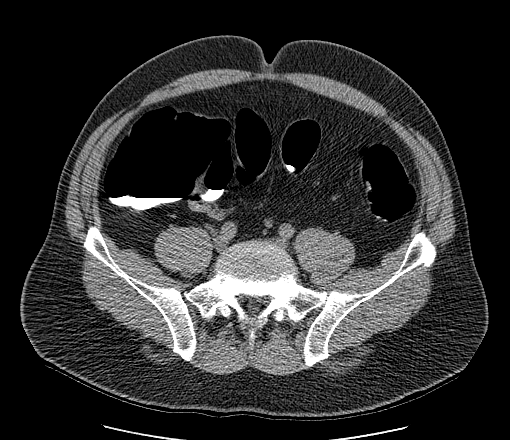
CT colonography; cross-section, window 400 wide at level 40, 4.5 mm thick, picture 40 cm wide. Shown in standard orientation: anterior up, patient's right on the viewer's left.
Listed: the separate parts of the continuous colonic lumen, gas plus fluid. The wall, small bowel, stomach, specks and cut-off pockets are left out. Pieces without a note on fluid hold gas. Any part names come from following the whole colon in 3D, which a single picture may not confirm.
Positions are pixels; a box gives two corners and an outline is an SVG path.
Patient supine (lying on the back): fluid settles along the posterior wall.
Height: about 3 cm below the top of the iliac crests. The open lumen of the colon shows in 6 places.
| Part | Side | Place | Width | Content |
| --- | --- | --- | --- | --- |
| ascending colon | on the patient's right | outline M164 108L174 112V123L185 113L209 121L223 120L228 133L192 179L191 189L180 199L143 209L112 201L105 182L120 147L131 139L133 127L147 113Z | 5.8 cm | 10% of it is fluid, tagged (980 HU), up to 12 mm deep, fluid at x1=110 y1=194 x2=179 y2=209 |
| cecum near the ascending colon | on the patient's right | outline M227 144L232 169L231 175L223 186L222 192L216 198L208 199V185L205 179L219 152Z | 1.7 cm | 15% of it is fluid, contrast-tagged, about 1050 HU, up to 11 mm deep, fluid at x1=207 y1=186 x2=222 y2=199 |
| sigmoid colon | near the midline | x1=236 y1=109 x2=269 y2=173 | 2.5 cm | gas |
| sigmoid colon | near the midline | x1=238 y1=170 x2=252 y2=182 | 0.7 cm | gas |
| sigmoid colon | on the patient's left | x1=283 y1=121 x2=319 y2=169 | 2.5 cm | gas |
| junction of the sigmoid and descending colon | on the patient's left | x1=364 y1=146 x2=412 y2=218 | 2.7 cm | gas |
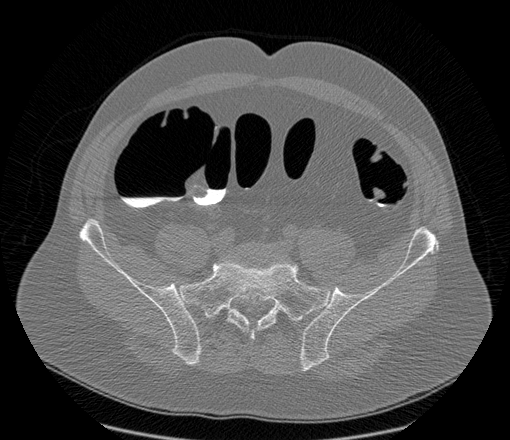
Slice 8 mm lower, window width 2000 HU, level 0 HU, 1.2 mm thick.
Colon lumen: 4 pieces.
| Part | Side | Place | Width | Content |
| --- | --- | --- | --- | --- |
| ascending colon near the cecum | on the patient's right | x1=115 y1=107 x2=230 y2=206 | 5.3 cm | fluid fills about 10%, contrast-tagged, about 1000 HU, up to 9 mm deep, fluid at x1=208 y1=187 x2=225 y2=204 and x1=121 y1=195 x2=182 y2=206 |
| sigmoid colon | near the midline | x1=235 y1=114 x2=270 y2=187 | 2.8 cm | gas |
| sigmoid colon | on the patient's left | x1=284 y1=119 x2=314 y2=178 | 2.2 cm | gas |
| junction of the sigmoid and descending colon | on the patient's left | outline M359 139H365L375 146L368 159L371 164L382 159L383 154L381 153L384 152L400 166L405 176V180L401 184L405 190L400 199L394 202L379 201L387 195L383 189L377 186L370 190L372 197L364 195L353 154L354 145Z | 2.3 cm | gas, with bright residue at its wall |
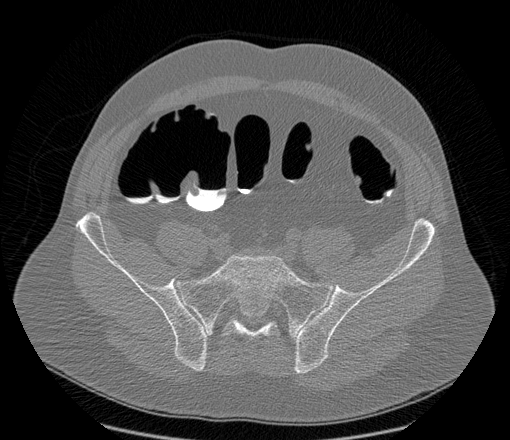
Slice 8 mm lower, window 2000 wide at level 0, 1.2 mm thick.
The open lumen of the colon shows in 4 places.
| Part | Side | Place | Width | Content |
| --- | --- | --- | --- | --- |
| ascending colon near the cecum | on the patient's right | outline M190 105L196 111L202 110L207 120L215 117L216 128L229 137L222 204L211 211L198 209L201 185L194 169L180 181L179 197L175 200H128L118 180L130 149L150 124L149 131L153 133L160 118L172 112L173 120L178 122L179 110Z | 4.6 cm | 10% of it is fluid, contrast-tagged, about 1780 HU, up to 20 mm deep, fluid at x1=198 y1=186 x2=225 y2=211 and x1=126 y1=192 x2=179 y2=203 |
| sigmoid colon | near the midline | x1=235 y1=115 x2=269 y2=188 | 2.7 cm | gas, with bright residue at its wall |
| sigmoid colon | on the patient's left | x1=282 y1=123 x2=311 y2=178 | 2.0 cm | gas |
| junction of the sigmoid and descending colon | on the patient's left | outline M358 136L368 140L379 151L384 161L389 165L391 177L394 172L393 186L384 189L379 198L370 199L364 196L360 188L363 182L362 178L353 171L352 156L349 149L350 143Z | 2.4 cm | gas, with bright residue at its wall |